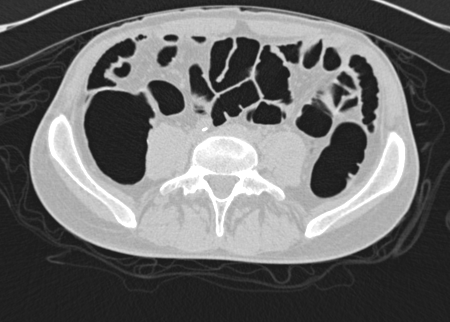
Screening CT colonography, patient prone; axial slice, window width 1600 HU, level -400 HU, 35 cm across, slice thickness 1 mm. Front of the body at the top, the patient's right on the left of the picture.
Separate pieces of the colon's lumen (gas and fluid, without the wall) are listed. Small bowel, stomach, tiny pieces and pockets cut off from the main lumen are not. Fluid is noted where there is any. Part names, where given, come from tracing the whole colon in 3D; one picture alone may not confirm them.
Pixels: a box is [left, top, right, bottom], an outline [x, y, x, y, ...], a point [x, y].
The slice lies about 2 cm below the top of the iliac crests. 2 separate pieces of colon lumen.
Cecum, on the patient's right, at [84, 91, 153, 183]: 5.0 cm wide. Sigmoid-descending junction, on the patient's left, at outline [343, 123, 353, 123, 363, 131, 366, 141, 363, 157, 360, 162, 355, 163, 358, 167, 355, 173, 347, 172, 345, 185, 341, 190, 329, 196, 319, 196, 311, 187, 312, 172, 323, 150, 330, 145, 336, 128]: 2.7 cm wide.
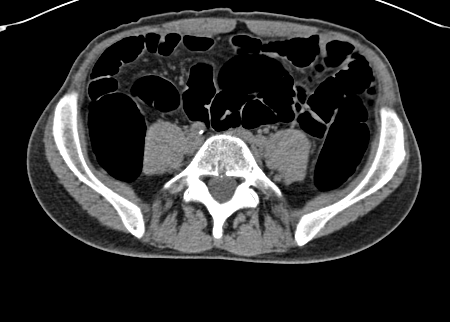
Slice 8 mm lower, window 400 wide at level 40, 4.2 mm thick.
Colon lumen: 3 pieces.
Cecum, on the patient's right, at [89, 94, 144, 179]: 4.1 cm wide. Sigmoid colon, near the midline, at [222, 57, 278, 90]: 2.6 cm wide. Sigmoid-descending junction, on the patient's left, at outline [348, 99, 356, 100, 364, 110, 364, 119, 357, 122, 366, 127, 366, 144, 352, 171, 344, 179, 333, 186, 322, 186, 316, 180, 318, 161, 330, 129]: 3.0 cm wide.
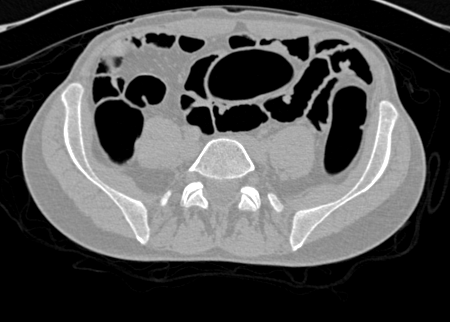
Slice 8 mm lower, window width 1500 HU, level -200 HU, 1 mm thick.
The open lumen of the colon shows in 3 places.
Cecum, on the patient's right, at [95, 100, 142, 162]: 3.4 cm wide. Sigmoid colon, near the midline, at [209, 50, 292, 99]: 3.7 cm wide. Sigmoid-descending junction, on the patient's left, at [325, 87, 365, 172]: 2.6 cm wide.